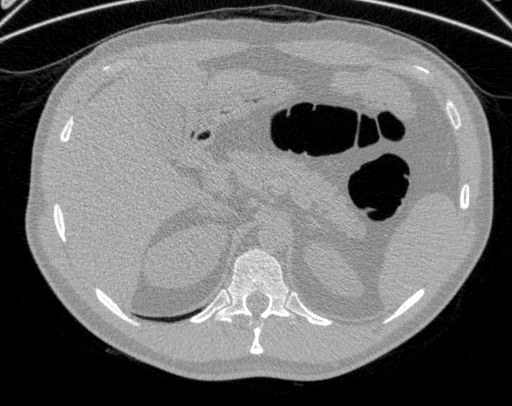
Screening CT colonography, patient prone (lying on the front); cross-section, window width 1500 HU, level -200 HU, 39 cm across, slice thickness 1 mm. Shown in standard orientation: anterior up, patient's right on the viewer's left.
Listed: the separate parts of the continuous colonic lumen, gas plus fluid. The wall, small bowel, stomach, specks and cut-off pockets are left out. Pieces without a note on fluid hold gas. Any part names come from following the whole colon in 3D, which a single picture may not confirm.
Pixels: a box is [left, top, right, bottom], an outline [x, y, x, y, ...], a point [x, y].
Height: about 19 cm above the top of the iliac crests. The open lumen of the colon shows in 4 places.
| Part | Side | Place | Width |
| --- | --- | --- | --- |
| transverse colon near the splenic flexure | on the patient's left | [271, 103, 356, 155] | 3.5 cm |
| descending colon near the splenic flexure | on the patient's left | [349, 154, 408, 219] | 3.6 cm |
| splenic flexure | on the patient's left | [358, 115, 378, 146] | 1.3 cm |
| splenic flexure | on the patient's left | [378, 112, 403, 139] | 1.5 cm |